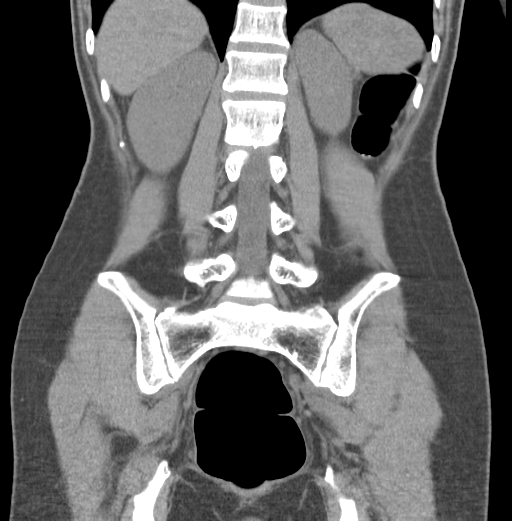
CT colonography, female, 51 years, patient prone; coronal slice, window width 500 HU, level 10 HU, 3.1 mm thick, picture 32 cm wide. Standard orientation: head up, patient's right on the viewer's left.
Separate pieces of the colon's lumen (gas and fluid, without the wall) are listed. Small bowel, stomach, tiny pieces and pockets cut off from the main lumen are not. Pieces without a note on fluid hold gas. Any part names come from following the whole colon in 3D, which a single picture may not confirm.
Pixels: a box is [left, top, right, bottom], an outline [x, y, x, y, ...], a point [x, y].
The open lumen of the colon shows in 3 places.
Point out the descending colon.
On the patient's left, [353, 118, 387, 154], 1.9 cm wide; on the patient's left, [361, 77, 414, 122], 2.5 cm wide.
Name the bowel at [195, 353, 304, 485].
Rectum, 5.2 cm wide.